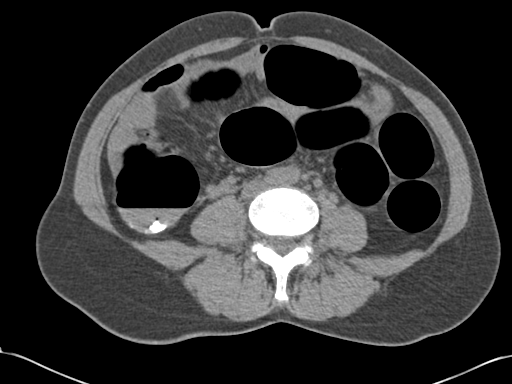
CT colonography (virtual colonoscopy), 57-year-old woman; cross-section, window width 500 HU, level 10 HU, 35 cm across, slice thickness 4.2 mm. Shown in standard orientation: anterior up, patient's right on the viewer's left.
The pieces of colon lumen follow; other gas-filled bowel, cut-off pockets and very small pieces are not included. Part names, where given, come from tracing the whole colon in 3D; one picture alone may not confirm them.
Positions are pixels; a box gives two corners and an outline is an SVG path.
Patient supine: fluid settles along the posterior wall.
The slice lies about 1 cm above the top of the iliac crests. The open lumen of the colon shows in 9 places.
Ascending colon, on the patient's right, at x1=117 y1=157 x2=197 y2=233: 4.0 cm wide, 35% of it is fluid, up to 21 mm deep, fluid at x1=117 y1=204 x2=188 y2=233. Ascending colon, on the patient's right, at x1=118 y1=166 x2=144 y2=186: 0.7 cm wide, filled with gas. Ascending colon, on the patient's right, at x1=205 y1=76 x2=230 y2=92: 0.9 cm wide, gas-filled, no fluid. Sigmoid colon, near the midline, at x1=221 y1=108 x2=293 y2=164: 3.9 cm wide, gas-filled, no fluid. Transverse colon, near the midline, at x1=265 y1=46 x2=356 y2=106: 3.8 cm wide, gas-filled, no fluid. Sigmoid colon, on the patient's left, at x1=299 y1=111 x2=363 y2=146: 2.3 cm wide, gas only. Sigmoid colon, on the patient's left, at x1=337 y1=145 x2=387 y2=203: 3.0 cm wide, gas-filled, no fluid. Transverse colon, on the patient's left, at x1=380 y1=114 x2=431 y2=176: 3.2 cm wide, gas only. Descending colon, on the patient's left, at x1=388 y1=182 x2=438 y2=230: 3.2 cm wide, gas-filled, no fluid.